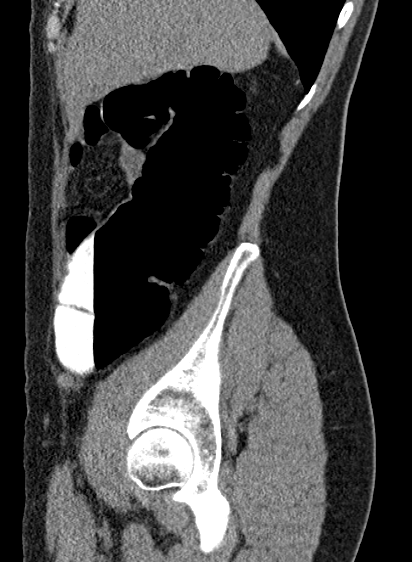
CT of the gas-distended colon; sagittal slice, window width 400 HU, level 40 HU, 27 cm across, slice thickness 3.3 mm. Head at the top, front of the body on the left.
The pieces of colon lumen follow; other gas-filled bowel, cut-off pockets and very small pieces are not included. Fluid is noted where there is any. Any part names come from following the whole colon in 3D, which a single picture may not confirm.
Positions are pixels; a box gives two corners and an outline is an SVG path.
Patient prone (face down): fluid settles along the anterior wall.
The plane lies 9 cm right of the midline. The open lumen of the colon shows in one place.
1. Stretch from the right colic (hepatic) flexure to the cecum: outline M200 67L215 69L216 82L229 75L244 99L232 113L242 114L248 127L243 139H230L245 147L242 161L232 163L234 171L222 168L218 174L228 183L224 205L219 202L220 212L212 214L216 228L196 247L201 254L181 281L145 276L149 285L165 290L166 313L157 326L103 363L69 366L61 293L71 255L135 200L134 186L145 175L149 153L178 115L171 102L164 122L154 112L142 113L141 120L158 126L138 146L106 121L105 101L115 91L143 89L170 74L181 72L189 80Z; 5.9 cm wide; 15% of it is fluid, tagged bright, near 320 HU, up to 24 mm deep, fluid at x1=61 y1=231 x2=97 y2=366.